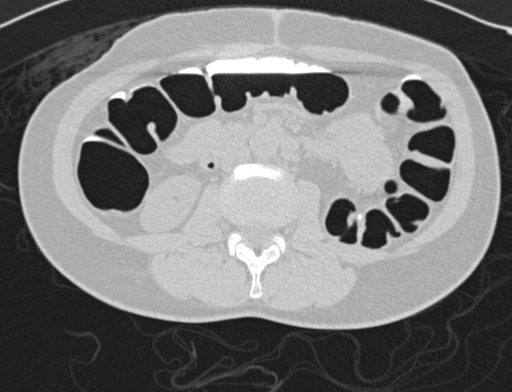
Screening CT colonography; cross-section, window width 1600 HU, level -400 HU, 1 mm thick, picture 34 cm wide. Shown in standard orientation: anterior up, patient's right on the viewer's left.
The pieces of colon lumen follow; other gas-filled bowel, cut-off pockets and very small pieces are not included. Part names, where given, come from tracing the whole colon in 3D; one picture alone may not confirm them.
Boxes give (left top right bottom), outlines (x y x y ...) and points (x y), in pixels.
The fluid lies against the anterior wall of the bowel, so the patient is prone (face down).
Level: about 4 cm above the top of the iliac crests. Colon lumen: 11 pieces.
1. Ascending colon, on the patient's right: (78 137 147 210); 3.9 cm wide; under 5% fluid, contrast-tagged, about 500 HU, up to 4 mm deep, fluid at (85 137 98 142).
2. Ascending colon, on the patient's right: (96 129 122 144); 0.5 cm wide; no fluid.
3. Transverse colon, on the patient's right: outline (146 87 154 88 161 94 173 109 176 119 173 128 163 139 156 131 156 123 149 121 145 129 156 146 148 153 141 153 131 146 110 121 109 102 114 94 123 93 125 104 135 91); 2.2 cm wide; under 5% fluid, contrast-tagged, about 850 HU, up to 5 mm deep, fluid at (111 93 125 100).
4. Transverse colon, across the midline: outline (272 57 327 70 345 83 345 100 332 110 312 112 292 84 281 95 272 95 266 89 252 95 246 90 244 104 229 111 223 108 221 96 214 92 210 75 204 81 214 109 193 116 179 108 160 82 181 70 202 69 217 60); 2.6 cm wide; about 25% fluid, contrast-tagged, about 730 HU, up to 14 mm deep, fluid at (179 57 328 78).
5. Sigmoid colon near the descending colon, on the patient's left: (326 200 356 242); 1.3 cm wide; filled with gas.
6. Junction of the sigmoid and descending colon, on the patient's left: outline (372 210 380 211 387 217 394 231 399 233 399 235 395 236 386 230 385 243 378 247 370 247 362 244 363 235 367 229 367 214); 1.4 cm wide; gas-filled, no fluid.
7. Transverse colon, on the patient's left: (382 94 398 112); 1.0 cm wide; filled with gas.
8. Descending colon, on the patient's left: outline (403 195 412 196 423 202 427 207 427 213 424 218 417 218 410 222 416 227 412 231 405 230 386 205 388 199 394 198 393 202 397 203); 1.6 cm wide; filled with gas.
9. Transverse colon, on the patient's left: outline (407 160 438 171 448 170 447 187 441 199 434 200 426 196 403 179 400 168 402 163); 1.9 cm wide; no fluid.
10. Transverse colon, on the patient's left: outline (407 81 420 81 426 84 439 98 439 108 444 109 443 116 425 121 410 118 408 113 415 109 415 105 413 100 402 89 403 84); 1.6 cm wide; gas, with bright residue at its wall.
11. Transverse colon, on the patient's left: (409 127 453 161); 1.9 cm wide; gas-filled, no fluid.